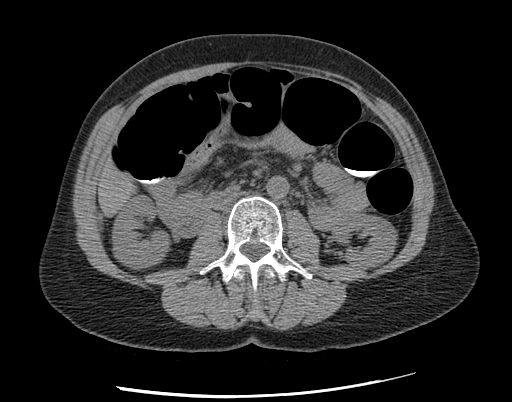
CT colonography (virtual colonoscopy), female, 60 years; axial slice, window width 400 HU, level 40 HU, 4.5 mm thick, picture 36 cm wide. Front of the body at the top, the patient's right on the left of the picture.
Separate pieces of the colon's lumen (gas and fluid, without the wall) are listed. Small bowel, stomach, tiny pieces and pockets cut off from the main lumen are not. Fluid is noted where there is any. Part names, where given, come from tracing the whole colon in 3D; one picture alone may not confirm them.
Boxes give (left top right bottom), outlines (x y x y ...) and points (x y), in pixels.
Position: supine, as the fluid layers on the posterior side.
Level: about 5 cm above the iliac crests. Colon lumen: 6 pieces.
1. Hepatic flexure running into the ascending colon, on the patient's right: outline (175 86 184 87 186 99 199 114 203 136 190 150 179 148 174 152 183 159 173 178 141 182 130 169 119 144 120 135 137 119 137 112 145 102); 4.1 cm wide; a little fluid, near 180 HU, fluid at (139 174 172 183).
2. Hepatic flexure, on the patient's right: outline (192 83 208 89 216 97 218 102 219 114 216 122 212 125 207 125 197 101 189 88 189 84); 1.4 cm wide.
3. Sigmoid colon, near the midline: (232 69 279 132); 2.2 cm wide.
4. Transverse colon, on the patient's left: (284 79 359 143); 4.2 cm wide.
5. Transverse colon, on the patient's left: (339 123 393 176); 3.3 cm wide; 10% of it is fluid, tagged bright, near 780 HU, up to 7 mm deep, fluid at (345 167 375 176).
6. Descending colon, on the patient's left: (368 170 411 212); 2.9 cm wide.
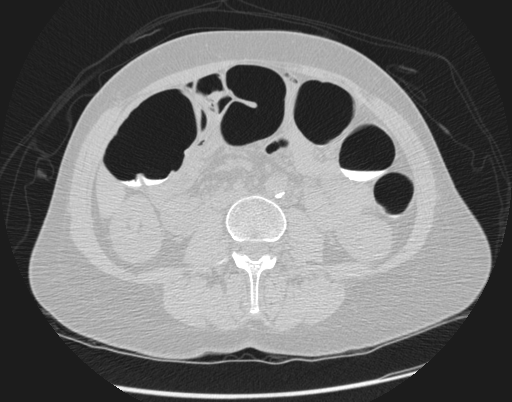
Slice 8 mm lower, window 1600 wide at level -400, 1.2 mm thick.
5 separate pieces of colon lumen.
1. Hepatic flexure running into the ascending colon, on the patient's right: (104 89 195 186); 4.7 cm wide; fluid fills about 5%, tagged (510 HU), up to 8 mm deep, fluid at (120 176 165 186).
2. Sigmoid colon, near the midline: (221 65 285 144); 2.7 cm wide.
3. Transverse colon, on the patient's left: (294 81 352 143); 3.8 cm wide.
4. Transverse colon, on the patient's left: (339 126 394 181); 3.4 cm wide; 15% of it is fluid, tagged bright, near 800 HU, up to 11 mm deep, fluid at (341 167 382 181).
5. Descending colon, on the patient's left: (374 173 412 213); 2.4 cm wide.
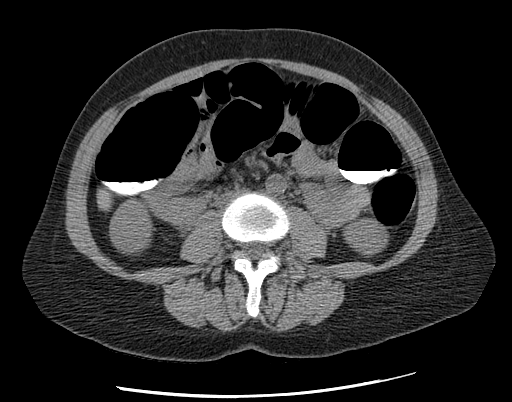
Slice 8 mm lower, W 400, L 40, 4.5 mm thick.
Colon lumen: 7 pieces.
1. Hepatic flexure running into the ascending colon, on the patient's right: outline (166 93 186 96 196 109 194 129 174 166 163 176 158 170 152 171 152 178 158 180 145 190 122 193 108 187 100 181 96 169 105 142 129 110 134 109 137 117 146 121 138 105); 3.9 cm wide; about 10% fluid, contrast-tagged, about 510 HU, up to 11 mm deep, fluid at (100 178 158 193).
2. Sigmoid colon, on the patient's right: (205 72 227 101); 1.3 cm wide.
3. Sigmoid colon, near the midline: outline (246 64 261 65 279 80 282 87 281 119 268 137 226 159 217 153 212 137 221 112 234 101 246 102 260 111 264 108 262 103 243 94 233 94 235 84 230 75 235 68); 3.2 cm wide.
4. Transverse colon, on the patient's left: (291 85 303 108); 0.5 cm wide.
5. Transverse colon, on the patient's left: (303 84 356 143); 2.9 cm wide.
6. Transverse colon, on the patient's left: (339 122 399 183); 3.3 cm wide; 20% of it is fluid, contrast-tagged, about 1100 HU, up to 12 mm deep, fluid at (340 167 393 183).
7. Descending colon, on the patient's left: (376 176 413 223); 2.0 cm wide.